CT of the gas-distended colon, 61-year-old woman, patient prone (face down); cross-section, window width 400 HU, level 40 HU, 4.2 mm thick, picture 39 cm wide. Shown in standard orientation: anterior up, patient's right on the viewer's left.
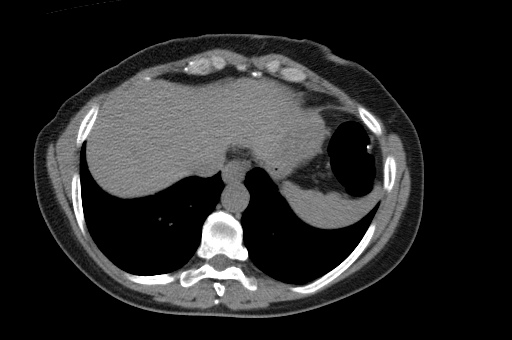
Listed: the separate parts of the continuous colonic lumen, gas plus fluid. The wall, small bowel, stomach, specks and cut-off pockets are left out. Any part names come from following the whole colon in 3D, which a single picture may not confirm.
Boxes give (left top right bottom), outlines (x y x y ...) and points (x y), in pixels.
Level: about 21 cm above the iliac crests. The open lumen of the colon shows in 2 places.
| Part | Side | Place | Width | Content |
| --- | --- | --- | --- | --- |
| splenic flexure | on the patient's left | (331 123 372 185) | 2.7 cm | gas-filled, no fluid |
| splenic flexure | on the patient's left | (351 186 368 192) | 0.5 cm | filled with gas |